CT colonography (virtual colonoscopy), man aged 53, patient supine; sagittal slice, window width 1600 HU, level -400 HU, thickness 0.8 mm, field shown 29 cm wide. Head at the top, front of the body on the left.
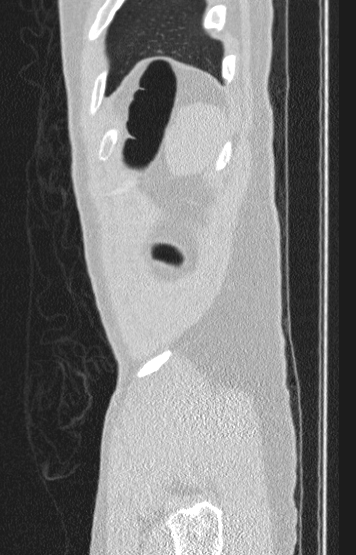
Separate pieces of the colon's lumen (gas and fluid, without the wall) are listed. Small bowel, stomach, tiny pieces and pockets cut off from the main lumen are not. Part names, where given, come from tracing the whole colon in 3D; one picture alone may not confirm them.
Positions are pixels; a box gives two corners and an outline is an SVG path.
The plane lies 14 cm left of the midline. Colon lumen: 2 pieces.
1. Colonic loop: outline M156 60L168 63L175 78L172 106L152 158L144 165L132 166L126 162L124 154L126 141L136 138L127 127L129 107L135 93L145 89L140 86V80L150 63Z; 3.2 cm wide; gas-filled, no fluid.
2. Colonic loop: outline M162 245L171 247L178 254L179 258H181L180 260L178 262H174L169 260L167 261L160 257H155L153 252L155 248Z; 1.1 cm wide; gas only.